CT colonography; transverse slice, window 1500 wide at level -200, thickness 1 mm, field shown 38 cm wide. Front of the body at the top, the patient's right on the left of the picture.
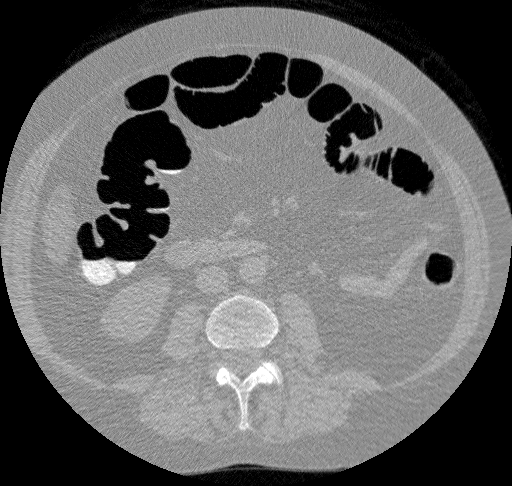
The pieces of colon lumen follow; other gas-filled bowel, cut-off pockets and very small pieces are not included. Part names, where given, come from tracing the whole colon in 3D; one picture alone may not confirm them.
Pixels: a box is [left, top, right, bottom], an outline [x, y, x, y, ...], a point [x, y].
Patient supine (lying on the back): fluid settles along the back wall.
Level: about 3 cm above the top of the iliac crests. The open lumen of the colon shows in 2 places.
1. Colon, on the patient's right: outline [156, 111, 179, 129, 190, 151, 179, 173, 162, 172, 152, 158, 142, 164, 153, 174, 143, 182, 158, 184, 168, 198, 167, 205, 144, 210, 165, 214, 167, 230, 162, 237, 147, 235, 154, 245, 128, 273, 94, 284, 83, 273, 81, 226, 91, 225, 91, 246, 101, 248, 105, 238, 97, 219, 106, 215, 122, 231, 130, 225, 110, 210, 129, 209, 128, 202, 99, 197, 99, 181, 111, 178, 101, 169, 106, 146, 128, 119]; 3.4 cm wide; fluid fills about 10%, tagged (410 HU), up to 22 mm deep, fluid at [160, 168, 182, 173] and [83, 256, 138, 285].
2. Colon, on the patient's left: [426, 254, 451, 283]; 1.7 cm wide; no fluid.